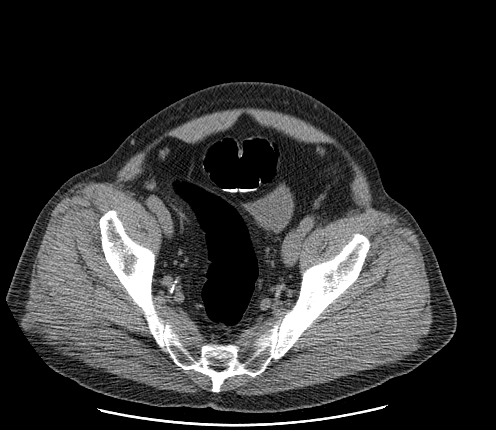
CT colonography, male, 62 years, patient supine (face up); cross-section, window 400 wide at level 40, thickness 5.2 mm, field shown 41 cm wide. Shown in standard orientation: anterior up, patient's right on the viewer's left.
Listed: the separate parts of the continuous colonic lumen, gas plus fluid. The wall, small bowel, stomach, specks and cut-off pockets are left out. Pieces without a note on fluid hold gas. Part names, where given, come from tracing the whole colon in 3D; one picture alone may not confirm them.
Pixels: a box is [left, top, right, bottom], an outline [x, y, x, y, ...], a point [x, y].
Height: about 10 cm below the iliac crests. 2 separate pieces of colon lumen.
Rectum near the sigmoid colon, near the midline, at outline [194, 191, 216, 199, 236, 214, 256, 262, 257, 274, 247, 304, 233, 323, 215, 319, 203, 297, 205, 284, 214, 280, 209, 276, 214, 260, 208, 232, 189, 194]: 3.6 cm wide. Sigmoid colon, near the midline, at [206, 140, 274, 192]: 2.7 cm wide, under 5% fluid, tagged bright, near 460 HU, up to 5 mm deep, fluid at [226, 187, 245, 192].
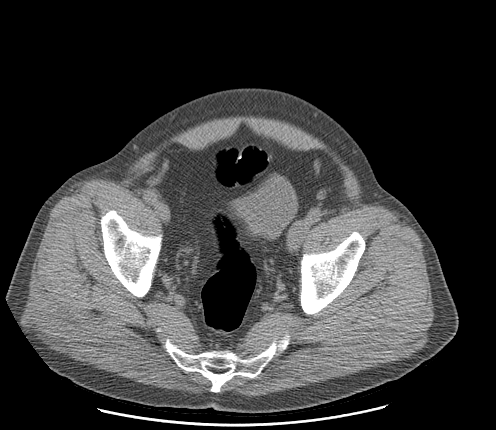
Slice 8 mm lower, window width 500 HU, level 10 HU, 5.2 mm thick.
Colon lumen: 2 pieces.
Rectum near the sigmoid colon, near the midline, at [202, 250, 254, 330]: 3.7 cm wide. Sigmoid colon, near the midline, at outline [248, 149, 255, 149, 262, 158, 263, 156, 264, 157, 265, 162, 262, 167, 254, 172, 244, 173, 241, 176, 242, 178, 234, 171, 231, 181, 225, 181, 221, 174, 226, 170, 221, 162, 223, 156, 229, 151, 235, 151, 236, 156, 233, 161, 233, 165, 236, 167, 243, 158, 243, 153]: 1.6 cm wide.
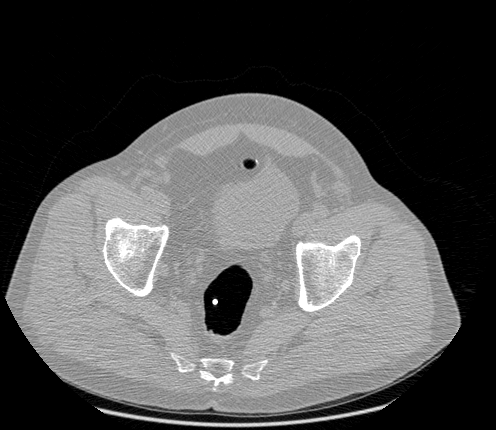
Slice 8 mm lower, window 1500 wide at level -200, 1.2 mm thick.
One piece of colon lumen.
Rectum, near the midline, at [204, 265, 251, 334]: 3.4 cm wide, gas, with bright residue at its wall.